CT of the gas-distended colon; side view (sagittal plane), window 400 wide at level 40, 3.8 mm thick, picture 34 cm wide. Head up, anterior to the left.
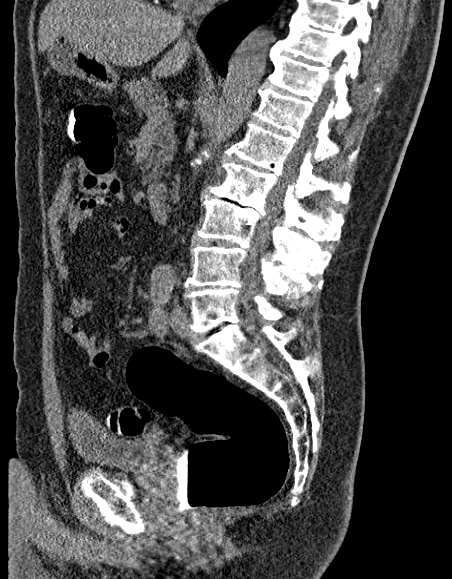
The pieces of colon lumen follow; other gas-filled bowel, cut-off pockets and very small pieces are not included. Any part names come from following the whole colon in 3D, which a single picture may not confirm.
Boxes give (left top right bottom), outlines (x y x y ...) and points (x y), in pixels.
Position: prone (face down), as the fluid layers on the front side.
The plane lies in the midline. Colon lumen: 3 pieces.
1. Colon: (69 107 115 172); 2.3 cm wide; about 5% fluid, tagged (740 HU), up to 7 mm deep, fluid at (69 112 77 138).
2. Colon: (121 411 141 434); 1.3 cm wide; gas-filled, no fluid.
3. Colon: outline (146 348 168 352 190 369 217 377 260 401 276 417 286 442 287 467 271 495 249 503 180 502 177 464 183 454 197 444 230 441 232 434 196 431 178 414 164 413 134 393 128 380 130 360); 5.2 cm wide; 5% of it is fluid, tagged (610 HU), up to 11 mm deep, fluid at (177 450 190 503).